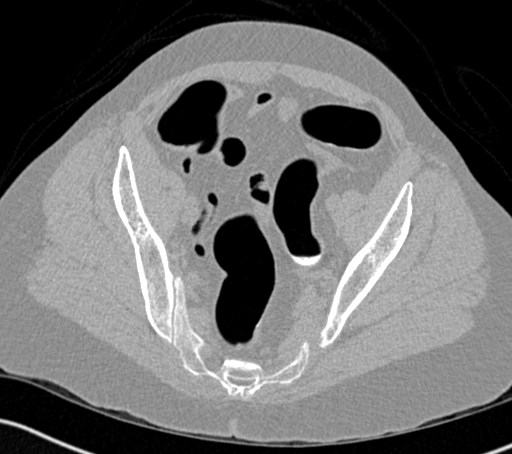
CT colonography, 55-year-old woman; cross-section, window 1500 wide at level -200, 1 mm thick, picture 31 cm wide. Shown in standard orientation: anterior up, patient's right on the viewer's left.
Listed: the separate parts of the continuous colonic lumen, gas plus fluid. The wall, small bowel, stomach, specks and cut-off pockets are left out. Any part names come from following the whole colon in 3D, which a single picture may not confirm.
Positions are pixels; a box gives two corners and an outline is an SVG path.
Patient supine: fluid settles along the posterior wall.
Level: about 8 cm below the iliac crests. 4 separate pieces of colon lumen.
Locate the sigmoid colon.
On the patient's left, x1=273 y1=160 x2=320 y2=264, 2.3 cm wide, 5% of it is fluid, tagged (700 HU), up to 7 mm deep, fluid at x1=292 y1=253 x2=320 y2=264; on the patient's left, x1=302 y1=106 x2=379 y2=147, 2.4 cm wide, no fluid.
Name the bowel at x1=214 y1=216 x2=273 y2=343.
Rectosigmoid region, 3.1 cm wide, no fluid.
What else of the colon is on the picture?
Cecum, on the patient's right, outline M203 81L219 83L225 95L215 113V140L209 150L199 152L202 140L186 144L168 142L162 138L158 126L163 115L184 91Z, 2.8 cm wide, filled with gas.
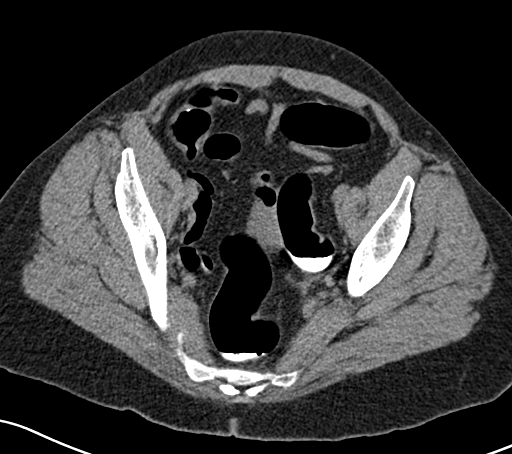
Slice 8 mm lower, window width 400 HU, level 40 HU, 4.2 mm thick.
The open lumen of the colon shows in 4 places.
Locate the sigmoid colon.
On the patient's left, outline M294 179H302L307 184L308 192L304 200L311 220L308 231L315 236L314 243L319 246L327 243L330 248V259L319 270L304 269L294 261L282 230L279 201L284 188Z, 1.8 cm wide, about 20% fluid, tagged bright, near 740 HU, up to 12 mm deep, fluid at x1=291 y1=252 x2=330 y2=271; on the patient's left, x1=283 y1=104 x2=365 y2=145, 2.3 cm wide, no fluid.
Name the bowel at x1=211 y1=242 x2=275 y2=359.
Rectum near the sigmoid colon, 2.5 cm wide, fluid fills about 5%, tagged (620 HU), up to 6 mm deep, fluid at x1=222 y1=350 x2=257 y2=359.
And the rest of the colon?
Cecum, on the patient's right, outline M191 111L203 112L208 117L205 128L199 132L192 143L194 152L191 155L189 154V149L191 146L183 141L176 129L181 115L185 112L188 113Z, 1.5 cm wide, no fluid.
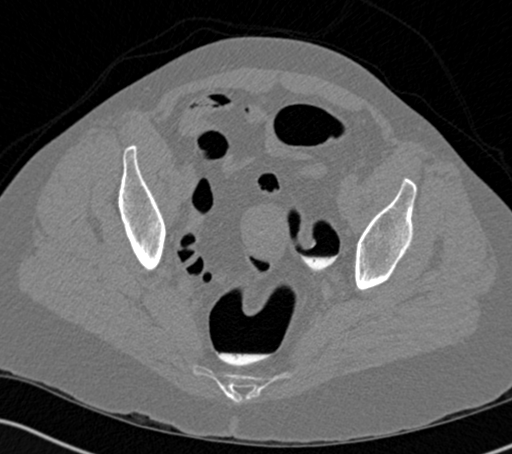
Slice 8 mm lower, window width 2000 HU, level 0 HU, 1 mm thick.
The open lumen of the colon shows in 4 places.
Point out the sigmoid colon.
On the patient's left, x1=274 y1=105 x2=342 y2=145, 2.4 cm wide, gas-filled, no fluid; on the patient's left, x1=289 y1=212 x2=299 y2=236, 0.6 cm wide, gas-filled, no fluid; on the patient's left, outline M319 222L327 224L334 231L338 239V247L335 259L327 266L316 270L306 264L302 258L305 253L297 249L299 248L303 251H307L317 244L314 237V228Z, 1.4 cm wide, fluid fills about 35%, tagged bright, near 830 HU, up to 10 mm deep, fluid at x1=302 y1=254 x2=336 y2=270.
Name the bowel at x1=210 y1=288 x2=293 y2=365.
Rectum near the sigmoid colon, 3.0 cm wide, 10% of it is fluid, tagged (860 HU), up to 9 mm deep, fluid at x1=218 y1=351 x2=271 y2=365.